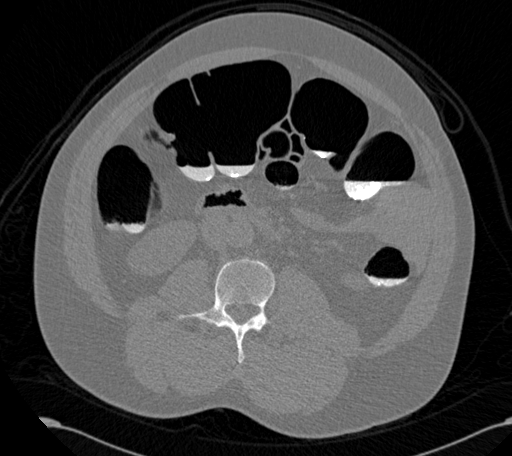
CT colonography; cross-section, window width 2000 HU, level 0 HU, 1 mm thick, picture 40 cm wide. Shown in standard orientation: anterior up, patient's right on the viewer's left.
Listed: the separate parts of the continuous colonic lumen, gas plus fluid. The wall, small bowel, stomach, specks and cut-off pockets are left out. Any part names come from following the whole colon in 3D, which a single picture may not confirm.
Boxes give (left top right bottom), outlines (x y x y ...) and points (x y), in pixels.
Patient supine: fluid settles along the back wall.
Level: about 4 cm above the iliac crests. Colon lumen: 5 pieces.
1. Loop of colon, on the patient's right: (98 145 152 232); 4.0 cm wide; fluid fills about 10%, contrast-tagged, about 480 HU, up to 9 mm deep, fluid at (107 221 143 232).
2. Loop of colon, across the midline: (154 60 290 181); 5.9 cm wide; fluid fills about 5%, tagged (580 HU), up to 14 mm deep, fluid at (214 162 253 177) and (179 164 211 181).
3. Loop of colon, on the patient's left: outline (317 78 345 88 364 104 367 113 364 131 339 169 330 163 337 153 308 146 305 134 292 122 295 95 305 83); 5.0 cm wide; gas-filled; some tagged residue lies along the wall.
4. Loop of colon, on the patient's left: (347 132 414 199); 3.9 cm wide; fluid fills about 25%, tagged (1330 HU), up to 17 mm deep, fluid at (347 178 406 199).
5. Loop of colon, on the patient's left: (365 247 408 286); 2.8 cm wide; 25% of it is fluid, contrast-tagged, about 640 HU, up to 10 mm deep, fluid at (367 274 406 286).